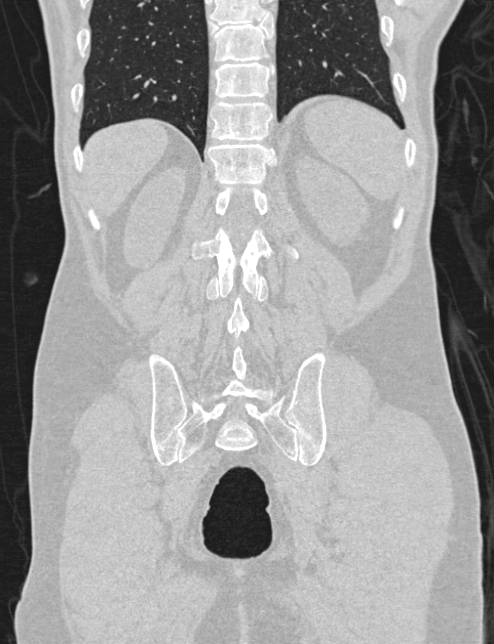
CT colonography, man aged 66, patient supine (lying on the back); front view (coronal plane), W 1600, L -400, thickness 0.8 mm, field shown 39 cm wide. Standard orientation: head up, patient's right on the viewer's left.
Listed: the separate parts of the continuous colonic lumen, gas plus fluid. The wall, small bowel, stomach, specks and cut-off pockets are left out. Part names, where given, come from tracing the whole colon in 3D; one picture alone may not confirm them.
Positions are pixels; a box gives two corners and an outline is an SVG path.
One piece of colon lumen.
Loop of colon, near the midline, at x1=203 y1=468 x2=271 y2=557: 5.0 cm wide, filled with gas.